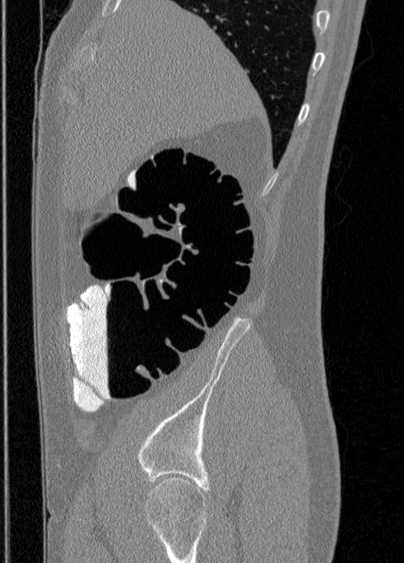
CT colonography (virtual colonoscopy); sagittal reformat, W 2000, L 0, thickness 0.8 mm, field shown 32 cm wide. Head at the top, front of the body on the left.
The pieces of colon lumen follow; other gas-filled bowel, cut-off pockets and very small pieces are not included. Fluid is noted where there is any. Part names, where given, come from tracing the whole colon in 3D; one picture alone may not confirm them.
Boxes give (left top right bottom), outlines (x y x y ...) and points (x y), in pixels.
Position: prone (lying on the front), as the fluid layers on the front side.
The plane lies 11 cm right of the midline. Colon lumen: 2 pieces.
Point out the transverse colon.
(82 214 180 278), 4.5 cm wide.
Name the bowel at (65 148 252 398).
Stretch from the hepatic flexure to the cecum, 6.4 cm wide, 20% of it is fluid, tagged bright, near 800 HU, up to 38 mm deep, fluid at (127 170 137 187), (115 197 119 206) and (65 282 113 398).